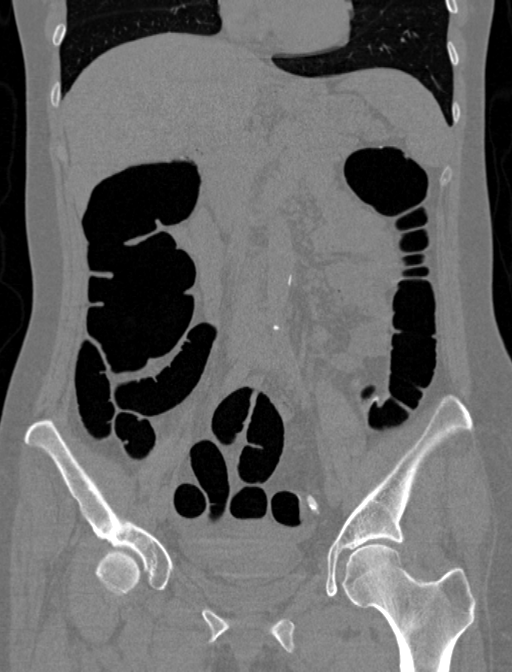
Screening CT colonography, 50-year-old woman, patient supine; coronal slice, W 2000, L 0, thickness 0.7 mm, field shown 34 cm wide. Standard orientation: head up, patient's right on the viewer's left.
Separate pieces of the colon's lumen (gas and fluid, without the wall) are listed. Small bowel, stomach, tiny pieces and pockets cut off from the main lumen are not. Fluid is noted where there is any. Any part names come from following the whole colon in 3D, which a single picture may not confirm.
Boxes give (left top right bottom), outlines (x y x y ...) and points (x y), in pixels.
Colon lumen: 9 pieces.
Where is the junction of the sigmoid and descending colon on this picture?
On the patient's left, (369 399 406 428), 1.5 cm wide; descending colon near the sigmoid colon, on the patient's left, (389 281 435 408), 2.9 cm wide.
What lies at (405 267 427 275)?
Descending colon, 0.6 cm wide.
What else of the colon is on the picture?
Stretch from the hepatic flexure to the cecum, on the patient's right, (82 161 199 372), 5.6 cm wide.
Sigmoid colon, near the midline, (272 491 299 525), 1.7 cm wide.
Left colic (splenic) flexure, on the patient's left, (345 148 426 216), 3.9 cm wide.
Descending colon near the left colic (splenic) flexure, on the patient's left, outline (418 209 423 209 423 213 426 217 426 220 423 224 419 224 418 226 407 227 406 229 401 229 397 226 397 221 400 218 405 217 406 215 411 214 414 211 417 211), 0.9 cm wide.
Descending colon near the left colic (splenic) flexure, on the patient's left, (401 230 427 250), 1.3 cm wide.
Descending colon, on the patient's left, (404 255 421 263), 0.6 cm wide.